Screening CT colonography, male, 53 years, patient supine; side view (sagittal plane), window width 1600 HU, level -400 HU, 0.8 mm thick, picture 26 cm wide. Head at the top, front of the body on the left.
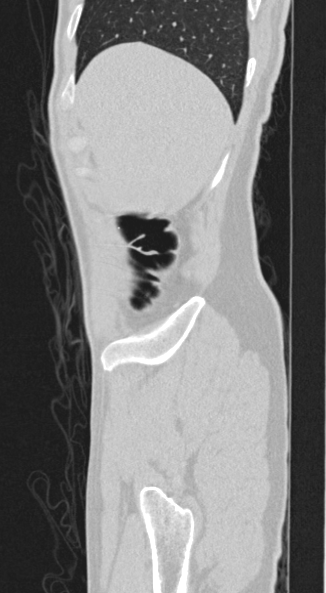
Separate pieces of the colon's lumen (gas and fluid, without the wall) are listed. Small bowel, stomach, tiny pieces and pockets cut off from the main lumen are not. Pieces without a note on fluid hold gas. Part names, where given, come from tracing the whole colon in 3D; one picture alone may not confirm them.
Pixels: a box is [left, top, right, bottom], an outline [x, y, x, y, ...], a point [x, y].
The plane lies 11 cm right of the midline. The open lumen of the colon shows in 2 places.
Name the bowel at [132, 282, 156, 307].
Cecum near the ascending colon, 0.9 cm wide.
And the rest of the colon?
Ascending colon near the cecum, outline [127, 215, 168, 222, 162, 230, 174, 237, 174, 248, 167, 250, 172, 258, 165, 265, 157, 263, 156, 268, 145, 267, 143, 269, 156, 280, 146, 279, 140, 275, 140, 271, 134, 265, 137, 262, 131, 250, 146, 256, 160, 253, 155, 249, 143, 250, 140, 245, 133, 245, 146, 236, 144, 233, 130, 241, 126, 239, 119, 224, 119, 217], 1.7 cm wide.